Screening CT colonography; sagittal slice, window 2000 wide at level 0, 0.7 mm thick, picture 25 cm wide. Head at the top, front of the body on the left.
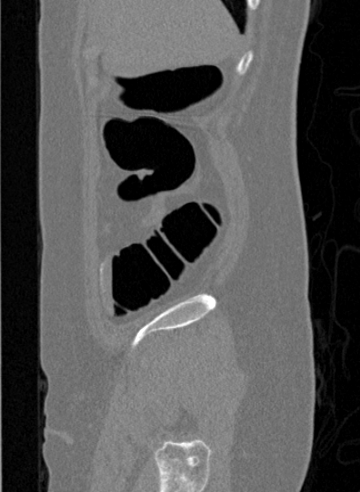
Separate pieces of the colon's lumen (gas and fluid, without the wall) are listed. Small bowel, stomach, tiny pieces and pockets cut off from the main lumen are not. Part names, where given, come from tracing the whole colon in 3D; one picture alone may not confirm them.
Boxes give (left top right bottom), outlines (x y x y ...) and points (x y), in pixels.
Patient prone (lying on the front): fluid settles along the anterior wall.
The plane lies 11 cm right of the midline. Colon lumen: 6 pieces.
1. Cecum: (96 244 169 316); 4.0 cm wide; fluid fills about 20%, not tagged, about 50 HU, up to 14 mm deep, fluid at (96 255 115 316).
2. Transverse colon: (104 117 194 199); 3.6 cm wide; gas-filled, no fluid.
3. Transverse colon running into the right colic (hepatic) flexure: (117 66 221 112); 2.8 cm wide; gas-filled, no fluid.
4. Cecum: outline (155 231 183 264 183 267 177 278 173 278 170 275 164 265 160 262 147 244 147 240 151 237 157 236); 1.2 cm wide; no fluid.
5. Cecum near the ascending colon: outline (188 203 196 203 215 228 214 236 193 261 187 260 161 230 166 216); 3.0 cm wide; filled with gas.
6. Upper cecum or lowest ascending colon: (204 204 220 223); 0.5 cm wide; gas-filled, no fluid.